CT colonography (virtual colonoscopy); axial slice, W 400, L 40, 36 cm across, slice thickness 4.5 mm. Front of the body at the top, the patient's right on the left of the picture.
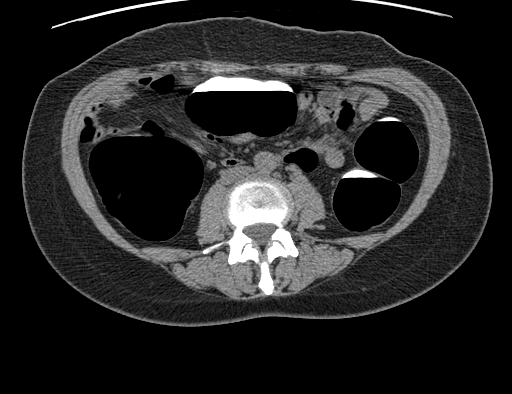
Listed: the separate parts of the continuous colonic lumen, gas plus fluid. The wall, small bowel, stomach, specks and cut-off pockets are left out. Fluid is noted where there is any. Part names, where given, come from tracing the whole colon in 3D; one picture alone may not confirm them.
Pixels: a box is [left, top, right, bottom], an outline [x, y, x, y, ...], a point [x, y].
Patient prone (lying on the front): fluid settles along the front wall.
The slice lies about 5 cm above the iliac crests. 4 separate pieces of colon lumen.
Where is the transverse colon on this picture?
Near the midline, [188, 77, 294, 134], 3.9 cm wide, 25% of it is fluid, tagged bright, near 880 HU, up to 12 mm deep, fluid at [194, 77, 291, 93]; on the patient's left, [356, 123, 417, 181], 3.6 cm wide, gas-filled; some tagged residue lies along the wall.
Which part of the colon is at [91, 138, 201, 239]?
Cecum near the ascending colon, 4.9 cm wide.
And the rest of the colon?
Descending colon, on the patient's left, [334, 171, 399, 229], 3.6 cm wide, 5% of it is fluid, contrast-tagged, about 1290 HU, up to 6 mm deep, fluid at [343, 171, 373, 179].
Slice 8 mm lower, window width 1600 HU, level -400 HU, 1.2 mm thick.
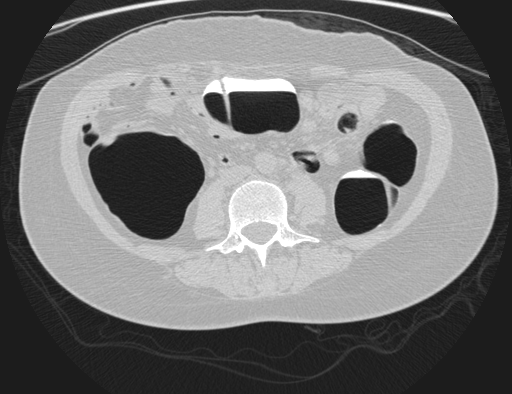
Colon lumen: 4 pieces.
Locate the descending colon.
On the patient's left, [335, 170, 387, 233], 3.6 cm wide, about 5% fluid, tagged bright, near 700 HU, up to 7 mm deep, fluid at [343, 170, 372, 179].
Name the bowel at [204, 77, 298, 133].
Transverse colon, 3.6 cm wide, fluid fills about 30%, tagged (890 HU), up to 13 mm deep, fluid at [204, 77, 294, 95].
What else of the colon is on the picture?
Cecum near the ascending colon, on the patient's right, [89, 132, 203, 238], 6.5 cm wide.
Transverse colon, on the patient's left, [364, 124, 415, 185], 3.2 cm wide.
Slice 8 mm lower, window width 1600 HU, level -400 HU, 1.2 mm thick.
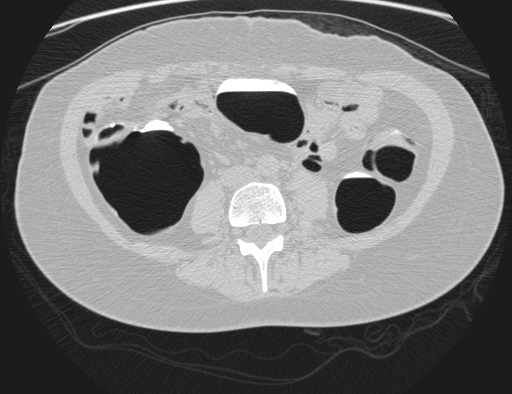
6 separate pieces of colon lumen.
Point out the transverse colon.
Across the midline, [217, 79, 303, 142], 3.8 cm wide, 20% of it is fluid, contrast-tagged, about 920 HU, up to 12 mm deep, fluid at [218, 79, 294, 95]; on the patient's left, [363, 151, 371, 169], 0.5 cm wide; on the patient's left, [375, 147, 414, 180], 2.2 cm wide.
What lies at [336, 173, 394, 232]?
Descending colon, 3.6 cm wide, fluid fills about 5%, tagged (630 HU), up to 5 mm deep, fluid at [344, 173, 369, 179].
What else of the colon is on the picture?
Cecum near the ascending colon, on the patient's right, [90, 120, 202, 233], 6.3 cm wide, under 5% fluid, tagged bright, near 1260 HU, up to 10 mm deep, fluid at [134, 120, 171, 133].
Cecum, on the patient's right, [100, 125, 121, 137], 0.5 cm wide.